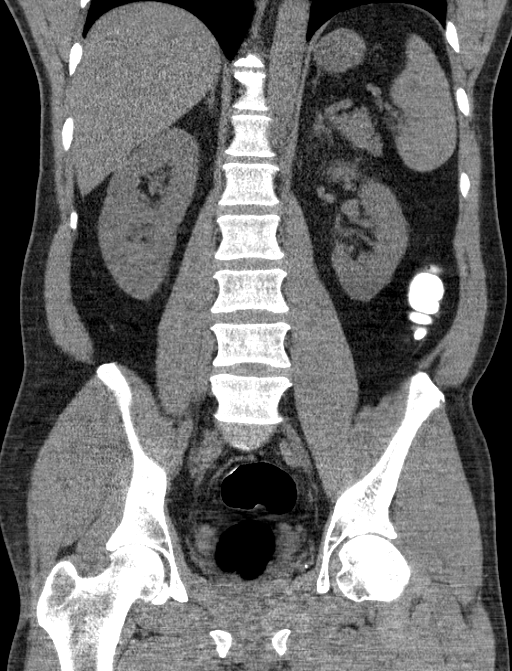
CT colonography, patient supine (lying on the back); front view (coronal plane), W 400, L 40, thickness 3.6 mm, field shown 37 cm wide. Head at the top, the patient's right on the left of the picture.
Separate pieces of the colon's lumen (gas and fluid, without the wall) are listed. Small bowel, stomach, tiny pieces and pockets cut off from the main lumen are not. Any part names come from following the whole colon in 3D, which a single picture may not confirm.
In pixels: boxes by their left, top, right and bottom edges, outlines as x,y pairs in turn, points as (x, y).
Colon lumen: 4 pieces.
1. Sigmoid colon near the rectum, near the midline: (l=222, t=464, r=294, b=511); 2.7 cm wide; no fluid.
2. Rectum, near the midline: (l=222, t=523, r=269, b=571); 2.6 cm wide; filled with gas.
3. Descending colon, on the patient's left: (l=409, t=273, r=442, b=323); 2.3 cm wide; filled with fluid, contrast-tagged, about 650 HU.
4. Descending colon, on the patient's left: (l=414, t=328, r=425, b=338); 0.6 cm wide; filled with fluid, tagged bright, near 640 HU.